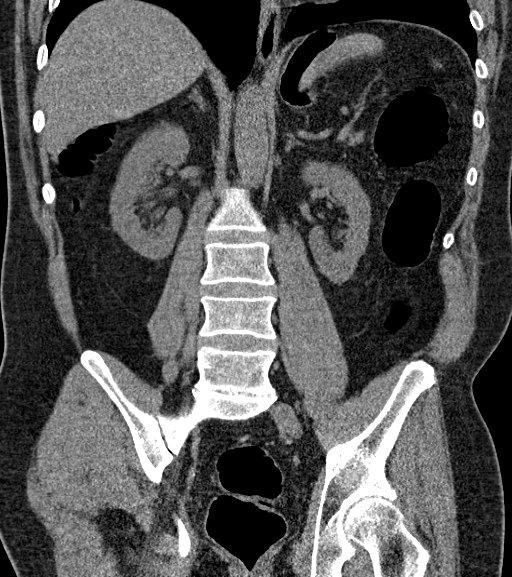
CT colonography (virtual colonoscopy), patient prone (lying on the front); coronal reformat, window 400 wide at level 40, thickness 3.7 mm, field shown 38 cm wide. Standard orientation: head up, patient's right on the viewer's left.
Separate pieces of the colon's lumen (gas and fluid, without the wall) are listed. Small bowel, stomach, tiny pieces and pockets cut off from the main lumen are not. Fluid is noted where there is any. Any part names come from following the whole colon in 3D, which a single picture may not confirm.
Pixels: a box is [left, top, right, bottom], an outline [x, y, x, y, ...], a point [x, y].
The open lumen of the colon shows in 5 places.
1. Right colic (hepatic) flexure running into the ascending colon, on the patient's right: outline [92, 131, 102, 134, 107, 139, 105, 147, 98, 151, 93, 151, 87, 148, 84, 149, 93, 156, 92, 158, 88, 156, 82, 157, 89, 162, 89, 169, 85, 172, 69, 169, 61, 161, 62, 153, 64, 151, 70, 152, 70, 146, 75, 147, 81, 136]; 1.4 cm wide.
2. Rectum, near the midline: outline [222, 497, 234, 498, 262, 512, 277, 515, 283, 522, 282, 535, 259, 553, 249, 567, 241, 557, 209, 533, 207, 526, 213, 505]; 3.7 cm wide.
3. Upper rectum or lowest sigmoid colon, near the midline: [218, 448, 280, 496]; 2.8 cm wide.
4. Descending colon near the splenic flexure, on the patient's left: [376, 98, 447, 163]; 4.4 cm wide.
5. Descending colon, on the patient's left: [383, 182, 438, 264]; 3.5 cm wide.